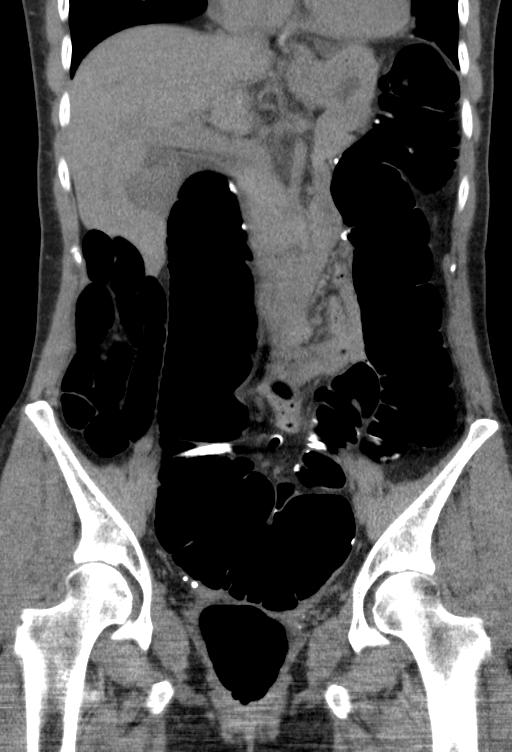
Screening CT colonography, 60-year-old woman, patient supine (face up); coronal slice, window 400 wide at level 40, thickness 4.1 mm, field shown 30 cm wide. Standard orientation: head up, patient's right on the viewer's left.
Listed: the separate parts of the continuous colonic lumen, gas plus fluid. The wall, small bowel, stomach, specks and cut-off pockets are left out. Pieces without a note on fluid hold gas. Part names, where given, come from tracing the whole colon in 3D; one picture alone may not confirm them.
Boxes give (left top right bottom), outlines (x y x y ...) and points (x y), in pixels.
12 separate pieces of colon lumen.
Ascending colon, across the midline, at outline (209 445 231 445 233 451 198 460 245 459 251 466 240 480 258 474 268 482 272 502 266 527 299 497 340 497 347 504 352 536 344 558 307 595 300 598 294 589 292 606 276 609 262 598 249 599 248 592 233 595 233 580 224 587 228 566 219 587 188 572 174 556 191 547 193 537 171 551 162 543 156 522 164 460): 4.6 cm wide, under 5% fluid, tagged bright, near 680 HU, fluid at (163 445 233 466). Hepatic flexure running into the ascending colon, on the patient's right, at (160 175 253 440): 4.8 cm wide, a trace of fluid. Ascending colon, on the patient's right, at (163 441 190 450): 0.6 cm wide. Rectum, near the midline, at (203 607 284 702): 4.0 cm wide. Sigmoid colon, on the patient's left, at outline (308 453 312 453 313 455 318 456 319 458 335 464 339 468 342 475 342 483 340 485 325 484 307 461 306 456): 1.2 cm wide. Sigmoid colon, on the patient's left, at outline (322 408 326 408 347 422 353 430 354 439 351 440 348 437 340 437 339 443 336 441 334 442 337 445 335 448 318 448 312 446 309 437 314 436 315 430 325 430 327 428 320 417 320 411): 1.2 cm wide, about 25% fluid, tagged (580 HU), fluid at (309 430 333 448). Sigmoid colon, on the patient's left, at (327 393 358 422): 0.5 cm wide. Transverse colon, on the patient's left, at outline (389 123 401 126 405 136 395 140 406 153 404 165 382 158 372 162 395 171 412 199 407 210 417 210 425 222 430 273 412 287 429 285 439 299 437 326 427 330 438 334 435 348 448 360 449 381 435 391 449 393 450 417 440 435 425 439 415 433 395 448 397 457 379 461 365 455 363 442 373 435 373 425 383 425 383 408 396 414 402 408 384 399 389 389 382 379 391 375 379 370 367 351 354 274 358 247 350 237 360 226 345 220 333 182 346 153): 4.0 cm wide, a trace of fluid. Sigmoid-descending junction, on the patient's left, at outline (359 364 363 364 369 368 376 382 376 399 367 413 365 413 363 401 358 396 352 393 349 396 345 396 333 385 335 379 344 377 353 367): 1.7 cm wide. Splenic flexure, on the patient's left, at outline (419 45 434 52 455 78 457 95 446 107 421 102 405 92 400 92 403 89 413 92 416 89 414 86 418 82 410 74 397 72 393 78 385 81 384 87 381 85 381 79 392 72 400 53): 2.2 cm wide. Splenic flexure, on the patient's left, at (384 97 413 113): 0.6 cm wide. Descending colon near the splenic flexure, on the patient's left, at (410 125 455 185): 1.9 cm wide.